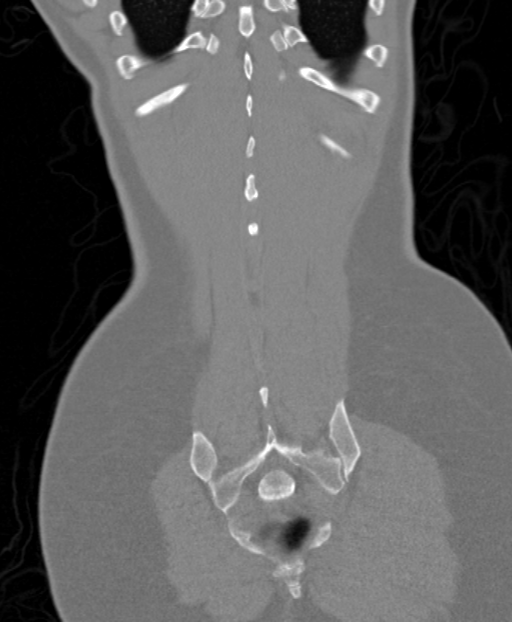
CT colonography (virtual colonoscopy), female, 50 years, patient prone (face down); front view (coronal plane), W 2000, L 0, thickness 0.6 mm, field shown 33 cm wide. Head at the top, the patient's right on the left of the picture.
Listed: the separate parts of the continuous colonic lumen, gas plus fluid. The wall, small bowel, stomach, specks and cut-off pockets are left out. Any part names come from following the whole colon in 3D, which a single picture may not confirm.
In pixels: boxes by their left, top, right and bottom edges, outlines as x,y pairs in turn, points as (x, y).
One piece of colon lumen.
Rectum at (l=292, t=523, r=304, b=540): 0.6 cm wide, gas only.